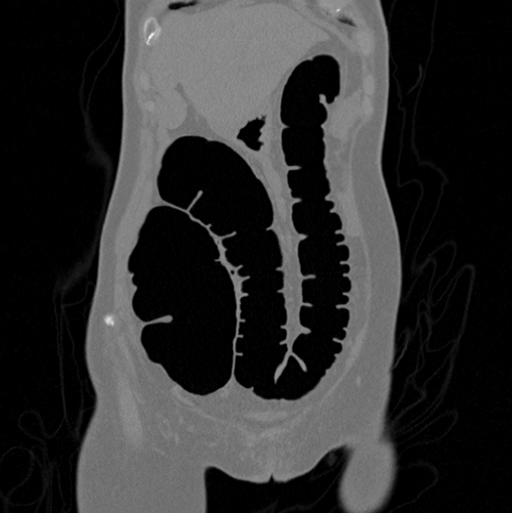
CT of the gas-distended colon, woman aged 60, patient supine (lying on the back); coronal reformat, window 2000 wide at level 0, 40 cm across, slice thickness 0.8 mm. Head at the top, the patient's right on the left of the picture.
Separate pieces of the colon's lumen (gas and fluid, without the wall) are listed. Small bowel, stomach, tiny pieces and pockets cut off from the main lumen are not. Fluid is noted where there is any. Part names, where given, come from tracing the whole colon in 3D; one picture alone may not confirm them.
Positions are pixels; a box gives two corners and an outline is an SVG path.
The open lumen of the colon shows in 2 places.
Cecum near the ascending colon, on the patient's right, at x1=129 y1=206 x2=235 y2=394: 6.4 cm wide. Transverse colon near the hepatic flexure, across the midline, at outline M320 55L332 57L338 67L337 94L328 102L319 93L318 101L326 113L319 125L329 189L323 198L341 224L333 232L343 239L335 245L348 251L338 262L348 266L341 274L350 285L341 293L347 300L334 306L346 309L348 318L344 337L331 339L340 350L312 388L296 398H267L235 376L236 356L243 355L236 342L246 321L241 298L249 295L242 288L250 275H241L243 265L228 260L222 241L237 232L218 235L210 222L190 212L202 189L186 208L164 200L158 176L170 145L197 136L231 148L260 181L272 211L265 229L275 234L281 256L275 269L282 273V287L276 292L285 309L279 326L285 337L278 343L286 350L273 382L290 356L306 372L293 344L312 331L300 321L301 307L313 305L303 301L302 283L317 276L301 271L298 248L308 236L294 225L293 206L302 199L292 196L288 173L302 167L286 162L282 132L289 126L281 119V103L293 71Z: 4.9 cm wide.